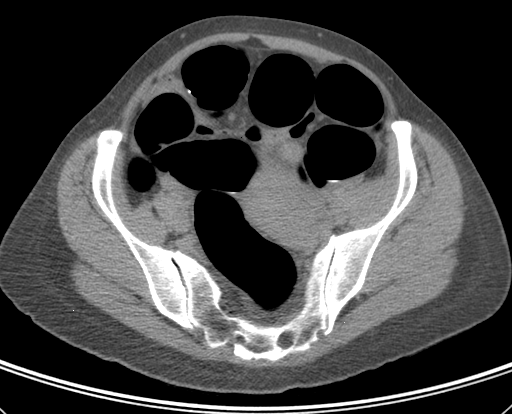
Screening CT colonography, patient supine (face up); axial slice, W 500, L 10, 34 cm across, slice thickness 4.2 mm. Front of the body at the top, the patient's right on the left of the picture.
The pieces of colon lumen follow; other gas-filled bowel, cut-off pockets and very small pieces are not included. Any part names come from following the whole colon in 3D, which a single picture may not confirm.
In pixels: boxes by their left, top, right and bottom edges, outlines as x,y pairs in turn, points as (x, y).
Height: about 6 cm below the top of the iliac crests. The open lumen of the colon shows in 8 places.
1. Cecum-ascending junction, on the patient's right: (l=133, t=165, r=149, b=185); 1.1 cm wide; gas-filled, no fluid.
2. Sigmoid colon, on the patient's right: (l=136, t=95, r=191, b=151); 2.9 cm wide; gas only.
3. Sigmoid colon, on the patient's right: (l=156, t=141, r=251, b=190); 3.1 cm wide; gas only.
4. Transverse colon, near the midline: (l=183, t=47, r=247, b=108); 3.4 cm wide; gas only.
5. Sigmoid colon, near the midline: outline (207,192,232,200,244,222,259,237,286,253,293,276,281,297,270,303,260,301,209,256,196,226,196,203); 3.4 cm wide; gas only.
6. Transverse colon, near the midline: (l=250, t=55, r=312, b=125); 3.7 cm wide; gas-filled, no fluid.
7. Sigmoid colon, on the patient's left: (l=306, t=126, r=373, b=184); 3.3 cm wide; filled with gas.
8. Sigmoid colon near the descending colon, on the patient's left: (l=317, t=65, r=381, b=124); 3.3 cm wide; no fluid.